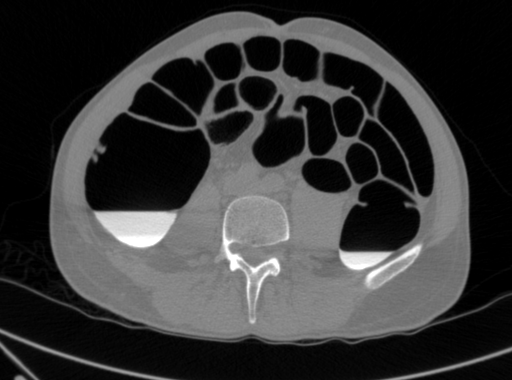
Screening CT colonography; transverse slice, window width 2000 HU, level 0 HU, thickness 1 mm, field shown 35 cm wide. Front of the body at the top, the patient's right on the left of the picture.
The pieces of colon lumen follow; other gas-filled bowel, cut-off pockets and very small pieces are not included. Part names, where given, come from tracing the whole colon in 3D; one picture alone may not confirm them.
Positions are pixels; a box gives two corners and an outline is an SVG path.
Position: supine (lying on the back), as the fluid layers on the posterior side.
The slice lies at the top of the iliac crests. The open lumen of the colon shows in 5 places.
Cecum near the ascending colon, on the patient's right, at x1=85 y1=114 x2=209 y2=248: 6.4 cm wide, about 20% fluid, tagged bright, near 710 HU, up to 29 mm deep, fluid at x1=93 y1=207 x2=176 y2=248. Cecum, on the patient's right, at outline M148 83L180 104L194 119L195 123L193 125H178L129 110L139 89Z: 2.1 cm wide, no fluid. Cecum, on the patient's right, at outline M179 59H188L194 65L200 62L211 77L212 85L198 113L169 88L153 79L163 66Z: 2.6 cm wide, filled with gas. Sigmoid colon, near the midline, at outline M279 96H281V101L274 118L281 120L291 117L301 120L303 145L298 153L284 161L274 165H264L256 157L254 145L264 132L268 123V114Z: 2.7 cm wide, gas only. Descending colon near the sigmoid colon, on the patient's left, at x1=340 y1=181 x2=418 y2=270: 3.8 cm wide, about 15% fluid, tagged bright, near 790 HU, up to 16 mm deep, fluid at x1=341 y1=248 x2=394 y2=270.
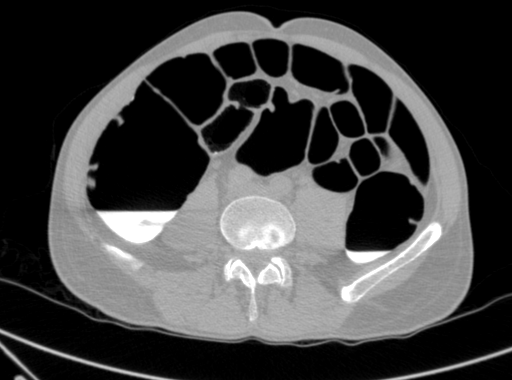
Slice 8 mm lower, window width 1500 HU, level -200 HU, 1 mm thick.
Colon lumen: 4 pieces.
Cecum near the ascending colon, on the patient's right, at outline M143 82L195 133L208 161L174 217L151 240L135 244L119 236L96 213L88 189L96 187L90 172L96 171L99 163L90 162L99 139L111 121L119 127L124 123L121 112L135 99Z: 6.6 cm wide, fluid fills about 15%, tagged (690 HU), up to 25 mm deep, fluid at x1=96 y1=208 x2=176 y2=244. Cecum, on the patient's right, at outline M195 54L206 55L224 80L219 105L200 123L191 121L147 79L164 63Z: 3.6 cm wide, no fluid. Sigmoid colon, near the midline, at outline M277 87L285 92L289 104L302 100L311 103L308 133L303 157L298 163L261 174L239 161L237 153L258 125L263 111H275L273 97Z: 3.6 cm wide, filled with gas. Descending colon near the sigmoid colon, on the patient's left, at x1=346 y1=172 x2=422 y2=260: 3.9 cm wide, 10% of it is fluid, tagged (720 HU), up to 9 mm deep, fluid at x1=347 y1=248 x2=389 y2=260.
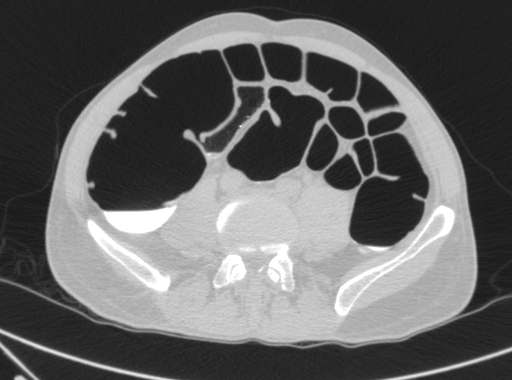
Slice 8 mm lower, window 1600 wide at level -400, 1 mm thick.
Colon lumen: 3 pieces.
Cecum near the ascending colon, on the patient's right, at outline M205 51L219 53L231 80L233 102L226 117L211 129L200 131L198 138L190 128L182 131V137L193 143L204 159L200 176L190 188L174 197L145 206L146 210L160 211L163 220L156 228L145 232L118 229L90 194L89 190L95 187V182L87 178L93 151L103 133L111 139L117 137L116 130L108 124L113 117L126 115L127 111L120 108L140 87L148 96L158 97L143 83L153 71L170 60Z: 5.6 cm wide, 5% of it is fluid, tagged (720 HU), up to 17 mm deep, fluid at x1=103 y1=208 x2=163 y2=232. Sigmoid colon, near the midline, at outline M273 87H281L292 96L314 98L322 105L323 114L314 122L296 165L269 179H252L232 166L228 155L264 111L276 127L281 125L269 97Z: 3.5 cm wide, gas only. Sigmoid-descending junction, on the patient's left, at outline M390 134L405 139L427 179L424 197L411 194L423 203L422 212L414 226L388 248L360 249L350 232L360 188L374 177L387 181L400 178L378 169L373 141Z: 4.1 cm wide, under 5% fluid, about 160 HU, up to 7 mm deep, fluid at x1=359 y1=242 x2=389 y2=251.